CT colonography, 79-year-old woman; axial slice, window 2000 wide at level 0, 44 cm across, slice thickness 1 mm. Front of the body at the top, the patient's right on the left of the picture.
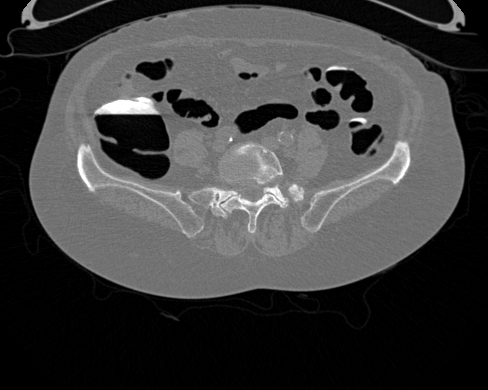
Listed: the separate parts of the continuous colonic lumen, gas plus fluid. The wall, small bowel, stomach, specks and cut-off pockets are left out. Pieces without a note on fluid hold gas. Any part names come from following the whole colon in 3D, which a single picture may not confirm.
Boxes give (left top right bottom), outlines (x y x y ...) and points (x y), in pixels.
The fluid lies against the anterior wall of the bowel, so the patient is prone (face down).
Height: about 2 cm below the top of the iliac crests. Colon lumen: 3 pieces.
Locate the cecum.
On the patient's right, (95 97 169 177), 4.4 cm wide, 20% of it is fluid, tagged (1310 HU), up to 17 mm deep, fluid at (96 97 157 115).
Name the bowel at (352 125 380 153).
Junction of the sigmoid and descending colon, 1.6 cm wide.
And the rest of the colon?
Sigmoid colon near the descending colon, on the patient's left, outline (330 67 344 67 347 71 353 72 365 82 364 88 370 92 372 99 371 106 368 110 357 111 352 107 352 103 355 99 354 94 351 94 345 99 341 96 340 92 343 83 340 81 333 85 326 77 326 73 329 71), 1.8 cm wide, gas-filled; some tagged residue lies along the wall.